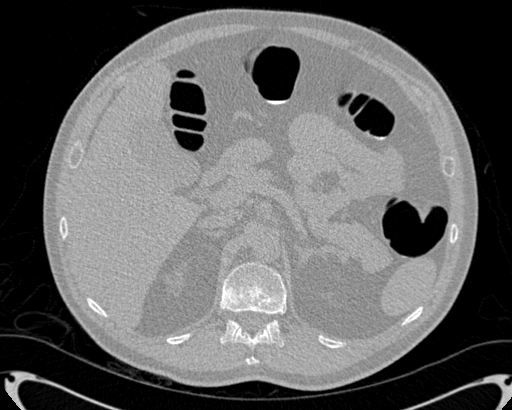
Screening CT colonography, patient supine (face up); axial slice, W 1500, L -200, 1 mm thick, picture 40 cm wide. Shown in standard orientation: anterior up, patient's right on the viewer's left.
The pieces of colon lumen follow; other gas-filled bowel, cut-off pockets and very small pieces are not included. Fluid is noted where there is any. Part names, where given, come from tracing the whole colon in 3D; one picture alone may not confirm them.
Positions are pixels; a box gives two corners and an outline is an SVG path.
Height: about 16 cm above the iliac crests. Colon lumen: 8 pieces.
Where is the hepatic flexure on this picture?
On the patient's right, x1=170 y1=82 x2=204 y2=113, 2.2 cm wide; on the patient's right, x1=173 y1=115 x2=205 y2=130, 0.9 cm wide; on the patient's right, x1=175 y1=131 x2=202 y2=150, 1.2 cm wide; on the patient's right, x1=177 y1=70 x2=193 y2=76, 0.5 cm wide.
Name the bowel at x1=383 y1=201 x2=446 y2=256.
Descending colon, 2.8 cm wide.
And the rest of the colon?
Transverse colon, near the midline, x1=253 y1=47 x2=299 y2=104, 3.4 cm wide, a little fluid, contrast-tagged, about 640 HU, up to 4 mm deep, fluid at x1=267 y1=100 x2=284 y2=104.
Transverse colon near the splenic flexure, on the patient's left, x1=349 y1=94 x2=367 y2=113, 0.7 cm wide.
Transverse colon near the splenic flexure, on the patient's left, x1=355 y1=100 x2=393 y2=135, 2.2 cm wide.